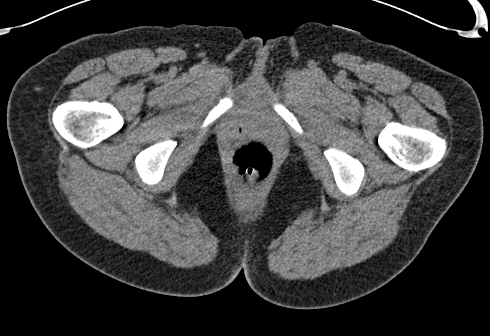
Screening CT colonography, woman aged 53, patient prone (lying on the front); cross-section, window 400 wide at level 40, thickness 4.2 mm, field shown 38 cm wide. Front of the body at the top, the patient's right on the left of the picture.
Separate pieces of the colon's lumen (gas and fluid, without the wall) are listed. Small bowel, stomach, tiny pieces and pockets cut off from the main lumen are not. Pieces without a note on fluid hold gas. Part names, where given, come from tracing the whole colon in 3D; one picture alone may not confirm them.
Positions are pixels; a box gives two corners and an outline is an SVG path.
Level: about 16 cm below the iliac crests. The open lumen of the colon shows in one place.
Rectum, near the midline, at outline M253 145L257 147L259 146L265 151L268 156V166L263 175L261 172V164L257 162L254 165L252 163H249L243 170L242 169L243 167L239 160L240 157L238 155L239 152L244 148L246 150Z: 1.3 cm wide.